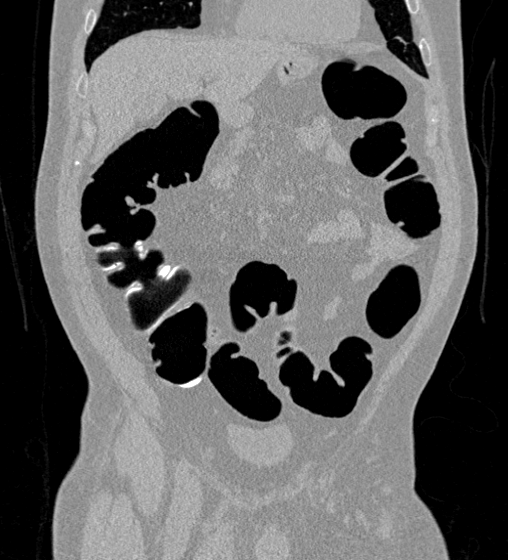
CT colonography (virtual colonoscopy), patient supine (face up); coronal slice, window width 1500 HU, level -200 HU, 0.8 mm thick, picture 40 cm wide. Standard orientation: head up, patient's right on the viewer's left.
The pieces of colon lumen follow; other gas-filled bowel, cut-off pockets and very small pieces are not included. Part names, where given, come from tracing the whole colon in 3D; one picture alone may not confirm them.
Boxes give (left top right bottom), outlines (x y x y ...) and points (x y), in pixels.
Colon lumen: 10 pieces.
Ascending colon, on the patient's right, at outline (195 101 213 106 218 129 199 175 192 181 184 171 184 182 162 187 155 171 145 184 155 193 150 203 123 198 130 215 143 209 154 218 147 237 134 242 142 246 140 253 158 252 160 266 180 267 187 275 175 303 153 327 139 331 126 296 142 286 109 281 114 270 101 266 96 249 121 244 90 243 90 235 106 228 98 222 84 228 82 198 105 160 137 133 156 129 180 107 200 118 192 108): 4.4 cm wide, gas, with bright residue at its wall. Cecum near the ascending colon, on the patient's right, at (149 303 206 387): 3.6 cm wide, under 5% fluid, contrast-tagged, about 1000 HU, fluid at (179 378 199 387). Sigmoid colon near the rectum, near the midline, at outline (230 343 238 347 237 351 229 355 230 358 242 356 253 361 258 372 257 378 279 400 279 412 272 419 258 420 244 415 226 400 211 381 208 375 211 358 221 347): 3.3 cm wide, gas only. Sigmoid colon, near the midline, at outline (254 261 276 265 285 273 288 281 294 281 296 287 291 307 281 313 277 311 278 303 275 300 269 302 263 316 245 303 243 307 255 319 243 331 234 323 230 293 240 269): 3.4 cm wide, gas-filled, no fluid. Sigmoid colon, on the patient's left, at outline (350 337 369 345 370 352 365 352 364 356 371 364 370 377 352 409 343 416 325 416 295 402 291 388 283 384 279 376 286 359 301 352 313 367 311 379 314 382 325 371 343 388 345 381 332 369 330 356): 2.8 cm wide, gas only. Descending colon near the left colic (splenic) flexure, on the patient's left, at (322 62 405 118): 3.9 cm wide, gas only. Descending colon, on the patient's left, at (350 122 405 176): 3.0 cm wide, filled with gas. Sigmoid-descending junction, on the patient's left, at (366 265 419 337): 3.5 cm wide, filled with gas. Descending colon, on the patient's left, at (384 177 439 237): 3.4 cm wide, filled with gas. Descending colon, on the patient's left, at outline (406 158 409 158 415 162 417 170 410 174 388 180 386 178 388 174): 1.2 cm wide, gas only.